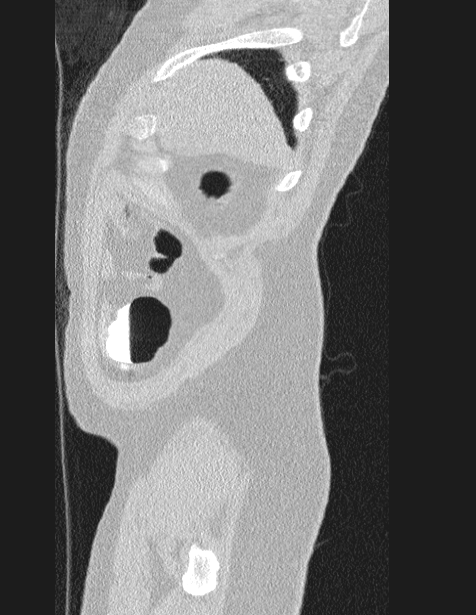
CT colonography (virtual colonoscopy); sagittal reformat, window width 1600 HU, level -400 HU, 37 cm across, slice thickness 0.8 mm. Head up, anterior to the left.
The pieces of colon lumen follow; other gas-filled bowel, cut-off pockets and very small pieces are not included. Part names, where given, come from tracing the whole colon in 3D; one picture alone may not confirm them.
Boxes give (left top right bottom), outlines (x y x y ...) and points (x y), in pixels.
Patient prone: fluid settles along the anterior wall.
The plane lies 15 cm right of the midline. The open lumen of the colon shows in 2 places.
| Part | Place | Width | Content |
| --- | --- | --- | --- |
| cecum-ascending junction | (106 297 170 362) | 4.1 cm | about 35% fluid, contrast-tagged, about 940 HU, up to 21 mm deep, fluid at (106 304 132 362) |
| right colic (hepatic) flexure running into the ascending colon | (201 172 228 195) | 1.7 cm | gas-filled, no fluid |